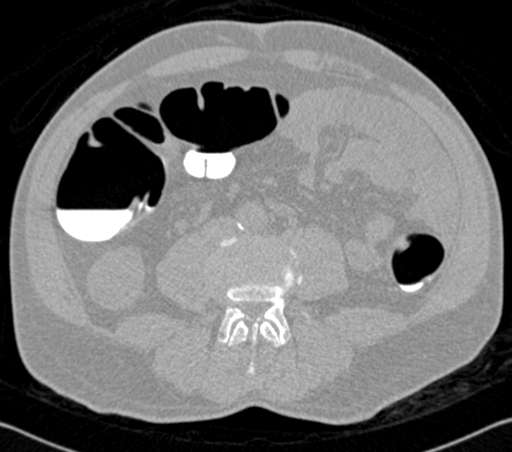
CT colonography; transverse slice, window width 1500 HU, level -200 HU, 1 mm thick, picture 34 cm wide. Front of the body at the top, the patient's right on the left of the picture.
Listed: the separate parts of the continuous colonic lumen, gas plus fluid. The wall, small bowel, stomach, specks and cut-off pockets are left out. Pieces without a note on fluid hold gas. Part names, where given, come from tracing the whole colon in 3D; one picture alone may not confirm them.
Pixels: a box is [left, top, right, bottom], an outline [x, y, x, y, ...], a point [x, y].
Patient supine (face up): fluid settles along the posterior wall.
Height: about 2 cm above the iliac crests. The open lumen of the colon shows in 5 places.
1. Ascending colon near the cecum, on the patient's right: [57, 118, 163, 240]; 4.8 cm wide; fluid fills about 25%, tagged (860 HU), up to 22 mm deep, fluid at [58, 207, 127, 240].
2. Cecum near the ascending colon, on the patient's right: outline [123, 108, 132, 108, 153, 117, 161, 128, 163, 140, 160, 142, 155, 142, 134, 130, 130, 125, 118, 118, 115, 115, 115, 112]; 1.4 cm wide.
3. Transverse colon, near the midline: outline [209, 82, 221, 83, 224, 90, 265, 89, 275, 118, 275, 125, 267, 134, 229, 149, 232, 167, 217, 178, 194, 174, 194, 153, 204, 146, 172, 133, 160, 112, 170, 93, 188, 88, 195, 91, 196, 105, 203, 111, 205, 99, 201, 89]; 3.8 cm wide; about 15% fluid, tagged (1020 HU), up to 19 mm deep, fluid at [194, 150, 232, 178].
4. Transverse colon, near the midline: [276, 95, 287, 115]; 0.6 cm wide.
5. Descending colon, on the patient's left: [393, 235, 443, 283]; 2.2 cm wide; gas, with bright residue at its wall.
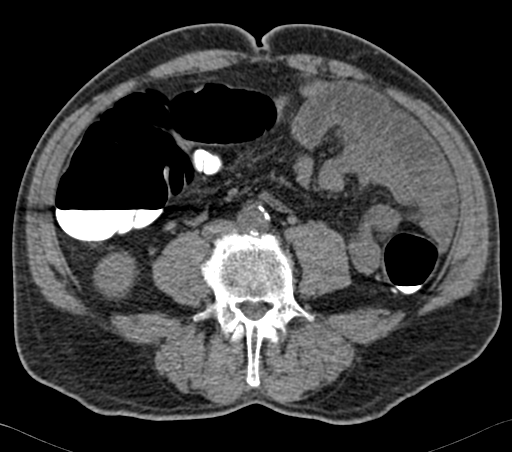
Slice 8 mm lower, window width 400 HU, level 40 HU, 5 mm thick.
4 separate pieces of colon lumen.
1. Ascending colon near the cecum, on the patient's right: [57, 110, 181, 239]; 5.5 cm wide; fluid fills about 25%, tagged (840 HU), up to 22 mm deep, fluid at [58, 207, 160, 239].
2. Cecum near the ascending colon, on the patient's right: outline [136, 94, 143, 94, 163, 107, 168, 124, 165, 125, 150, 120, 118, 107, 118, 103, 123, 99]; 1.4 cm wide.
3. Transverse colon, near the midline: [172, 86, 273, 141]; 3.6 cm wide.
4. Descending colon, on the patient's left: [386, 235, 434, 284]; 3.0 cm wide; gas-filled; some tagged residue lies along the wall.
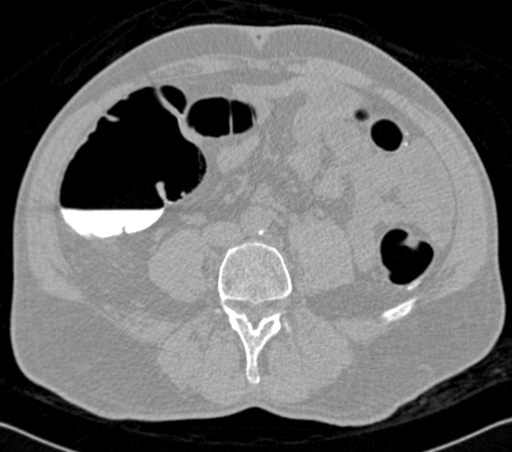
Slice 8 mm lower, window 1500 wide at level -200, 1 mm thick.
5 separate pieces of colon lumen.
1. Upper cecum or lowest ascending colon, on the patient's right: outline [144, 88, 152, 88, 160, 105, 176, 119, 182, 137, 197, 149, 199, 162, 202, 156, 204, 172, 198, 175, 198, 182, 190, 191, 182, 190, 175, 200, 167, 197, 165, 182, 156, 181, 154, 188, 162, 202, 161, 212, 148, 226, 103, 237, 82, 235, 64, 217, 61, 188, 65, 173, 100, 119, 118, 122, 120, 118, 108, 111]; 6.0 cm wide; about 15% fluid, contrast-tagged, about 800 HU, up to 21 mm deep, fluid at [63, 206, 161, 237].
2. Cecum, on the patient's right: outline [165, 86, 172, 87, 181, 92, 183, 95, 185, 103, 181, 112, 164, 95, 162, 88]; 1.0 cm wide.
3. Transverse colon, near the midline: [188, 98, 251, 136]; 2.3 cm wide.
4. Sigmoid colon, on the patient's left: [372, 120, 401, 149]; 1.7 cm wide.
5. Descending colon, on the patient's left: outline [393, 230, 401, 230, 406, 233, 399, 243, 400, 246, 406, 246, 414, 251, 420, 243, 425, 243, 432, 251, 431, 258, 425, 268, 413, 279, 404, 283, 392, 281, 390, 278, 391, 271, 383, 262, 382, 241]; 2.1 cm wide.